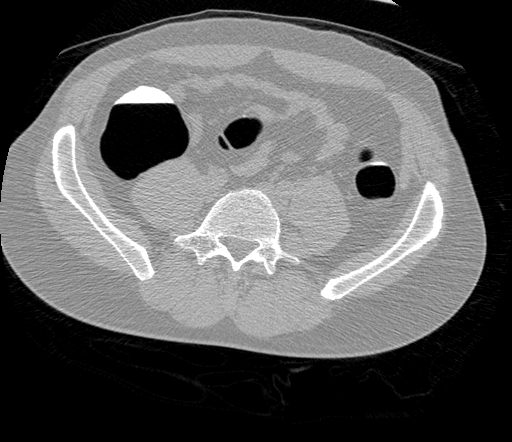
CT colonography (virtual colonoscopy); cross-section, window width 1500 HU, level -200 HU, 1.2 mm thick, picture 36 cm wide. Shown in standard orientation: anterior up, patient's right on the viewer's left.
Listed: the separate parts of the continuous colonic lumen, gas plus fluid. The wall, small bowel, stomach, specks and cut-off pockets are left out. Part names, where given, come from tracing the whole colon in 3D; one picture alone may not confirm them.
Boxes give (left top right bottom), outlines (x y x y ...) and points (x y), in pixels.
Patient prone (lying on the front): fluid settles along the front wall.
Height: about 2 cm below the top of the iliac crests. 3 separate pieces of colon lumen.
1. Cecum, on the patient's right: (100 86 187 179); 5.2 cm wide; about 10% fluid, tagged (1150 HU), up to 14 mm deep, fluid at (116 86 173 105).
2. Sigmoid colon, near the midline: (224 118 260 148); 1.9 cm wide; gas only.
3. Sigmoid-descending junction, on the patient's left: (356 166 394 197); 2.1 cm wide; gas, with bright residue at its wall.